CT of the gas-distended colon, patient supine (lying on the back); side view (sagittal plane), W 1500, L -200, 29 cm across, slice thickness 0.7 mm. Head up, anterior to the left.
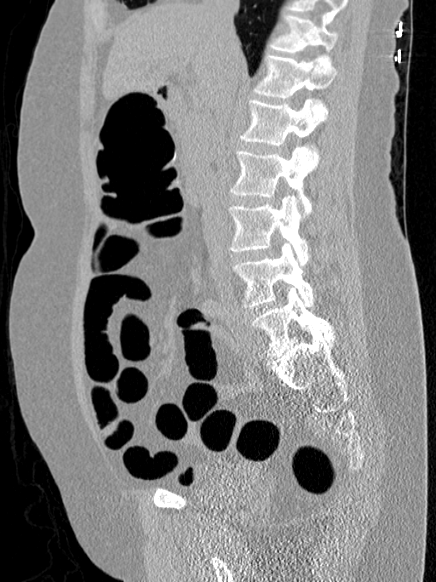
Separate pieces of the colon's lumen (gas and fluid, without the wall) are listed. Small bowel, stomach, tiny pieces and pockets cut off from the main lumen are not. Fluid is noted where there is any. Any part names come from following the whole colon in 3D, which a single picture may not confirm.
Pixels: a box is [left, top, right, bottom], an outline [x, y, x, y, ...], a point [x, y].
The plane lies 2 cm right of the midline. The open lumen of the colon shows in 5 places.
| Part | Place | Width |
| --- | --- | --- |
| hepatic flexure | [97, 93, 182, 222] | 4.2 cm |
| ascending colon near the hepatic flexure | [148, 217, 180, 237] | 1.0 cm |
| sigmoid colon | [201, 410, 235, 450] | 1.9 cm |
| sigmoid colon | [237, 421, 278, 460] | 2.4 cm |
| rectosigmoid region | [292, 447, 332, 492] | 2.4 cm |